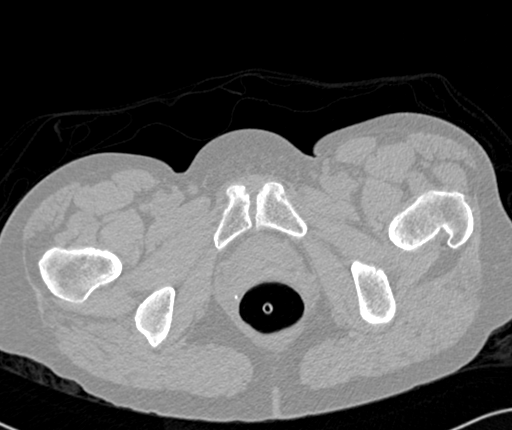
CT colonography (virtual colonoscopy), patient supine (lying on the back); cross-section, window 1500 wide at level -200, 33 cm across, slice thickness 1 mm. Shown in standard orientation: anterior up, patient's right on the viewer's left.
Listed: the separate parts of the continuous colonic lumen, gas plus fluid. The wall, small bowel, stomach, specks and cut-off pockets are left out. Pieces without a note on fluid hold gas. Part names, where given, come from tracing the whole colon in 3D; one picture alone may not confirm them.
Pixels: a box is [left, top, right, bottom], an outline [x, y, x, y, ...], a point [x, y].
Height: about 16 cm below the top of the iliac crests. The open lumen of the colon shows in one place.
| Part | Side | Place | Width |
| --- | --- | --- | --- |
| rectum | near the midline | [240, 284, 303, 332] | 3.1 cm |
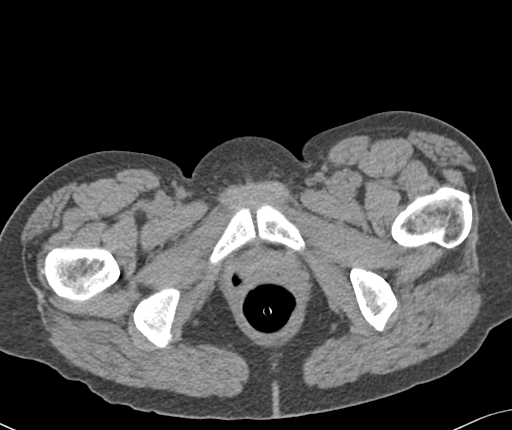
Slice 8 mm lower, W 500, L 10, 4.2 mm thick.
Colon lumen: one piece.
| Part | Side | Place | Width |
| --- | --- | --- | --- |
| rectum | near the midline | [244, 287, 293, 330] | 2.8 cm |
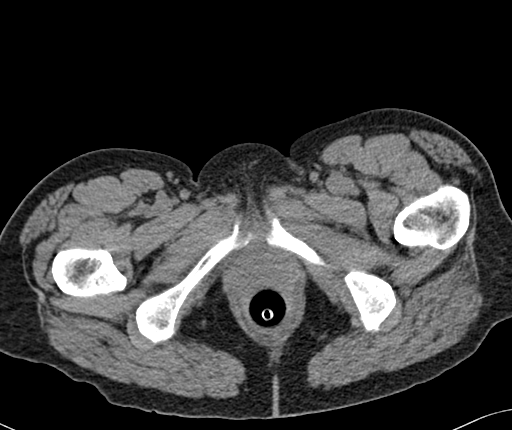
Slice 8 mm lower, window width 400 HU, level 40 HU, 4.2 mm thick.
One piece of colon lumen.
| Part | Side | Place | Width |
| --- | --- | --- | --- |
| rectum | near the midline | outline [264, 294, 274, 295, 278, 297, 280, 300, 282, 309, 281, 313, 276, 317, 274, 310, 268, 305, 265, 305, 261, 308, 258, 316, 255, 316, 253, 313, 253, 302, 260, 295] | 0.8 cm |